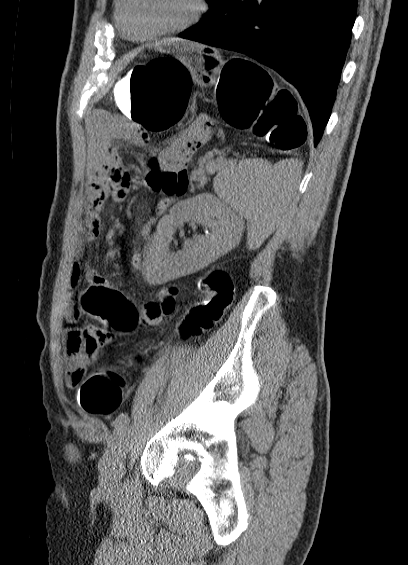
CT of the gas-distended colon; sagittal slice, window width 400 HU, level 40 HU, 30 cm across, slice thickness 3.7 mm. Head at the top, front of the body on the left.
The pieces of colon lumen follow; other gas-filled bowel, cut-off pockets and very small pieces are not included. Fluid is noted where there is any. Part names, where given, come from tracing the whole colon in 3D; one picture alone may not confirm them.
Pixels: a box is [left, top, right, bottom], an outline [x, y, x, y, ...], a point [x, y].
Patient prone: fluid settles along the anterior wall.
The plane lies 7 cm left of the midline. 6 separate pieces of colon lumen.
1. Sigmoid colon: [81, 376, 119, 411]; 2.3 cm wide; gas, with bright residue at its wall.
2. Sigmoid colon: outline [91, 288, 103, 288, 118, 292, 134, 309, 135, 320, 133, 324, 127, 328, 117, 327, 107, 317, 102, 317, 100, 314, 88, 310, 84, 299]; 2.0 cm wide.
3. Transverse colon near the splenic flexure: [114, 60, 189, 129]; 4.1 cm wide; 15% of it is fluid, tagged (970 HU), up to 16 mm deep, fluid at [114, 69, 134, 118].
4. Junction of the sigmoid and descending colon: outline [214, 274, 223, 274, 228, 278, 232, 288, 230, 301, 221, 308, 220, 315, 216, 318, 211, 316, 208, 318, 211, 323, 209, 326, 203, 326, 194, 321, 193, 324, 198, 330, 190, 331, 186, 328, 186, 325, 187, 320, 192, 318, 193, 311, 206, 306, 212, 300, 217, 299, 220, 296, 220, 292, 209, 284, 209, 279]; 1.2 cm wide; gas-filled; some tagged residue lies along the wall.
5. Descending colon near the splenic flexure: [217, 60, 271, 127]; 3.6 cm wide.
6. Descending colon: outline [282, 91, 287, 92, 295, 102, 295, 110, 287, 119, 300, 118, 305, 126, 304, 140, 289, 148, 282, 148, 278, 145, 276, 139, 271, 137, 271, 134, 281, 124, 280, 122, 271, 124, 262, 134, 258, 134, 255, 129, 262, 116]; 2.0 cm wide; gas, with bright residue at its wall.